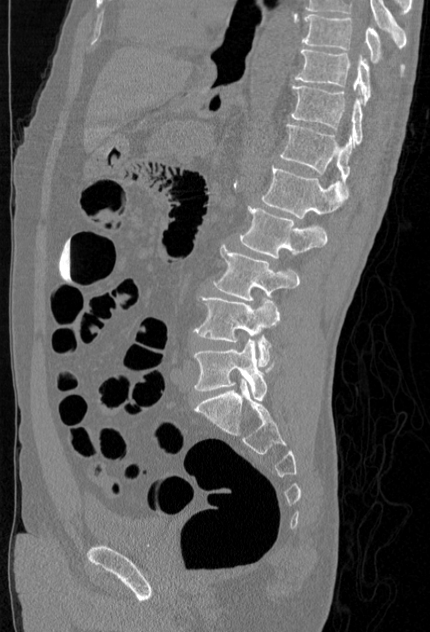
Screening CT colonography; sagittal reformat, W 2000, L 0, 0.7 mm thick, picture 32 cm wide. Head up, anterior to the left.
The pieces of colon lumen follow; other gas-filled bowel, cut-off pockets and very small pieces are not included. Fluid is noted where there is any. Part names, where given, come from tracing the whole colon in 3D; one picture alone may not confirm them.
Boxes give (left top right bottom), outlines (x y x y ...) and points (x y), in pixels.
Position: prone (lying on the front), as the fluid layers on the front side.
The plane lies 2 cm left of the midline. The open lumen of the colon shows in 7 places.
1. Transverse colon: (59 232 115 284); 3.6 cm wide; about 15% fluid, contrast-tagged, about 1000 HU, up to 10 mm deep, fluid at (59 241 72 275).
2. Sigmoid colon: (100 429 125 458); 1.7 cm wide.
3. Sigmoid colon: (126 465 137 477); 0.8 cm wide.
4. Sigmoid colon: (148 484 154 508); 0.4 cm wide.
5. Sigmoid colon: (156 424 182 452); 1.6 cm wide.
6. Sigmoid colon: (158 477 192 513); 2.4 cm wide.
7. Rectum near the sigmoid colon: (181 439 279 568); 4.8 cm wide.